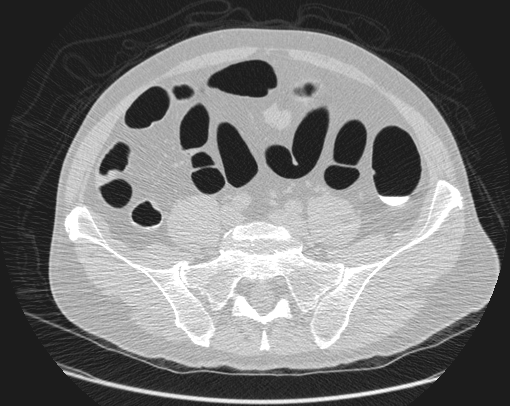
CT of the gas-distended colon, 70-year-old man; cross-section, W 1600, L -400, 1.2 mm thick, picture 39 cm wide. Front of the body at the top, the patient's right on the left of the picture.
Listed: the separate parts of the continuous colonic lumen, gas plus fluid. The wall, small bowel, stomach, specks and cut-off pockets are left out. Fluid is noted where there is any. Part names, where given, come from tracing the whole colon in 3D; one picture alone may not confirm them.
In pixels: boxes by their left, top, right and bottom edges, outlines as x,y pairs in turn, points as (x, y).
Patient supine (face up): fluid settles along the back wall.
Level: about 6 cm below the iliac crests. The open lumen of the colon shows in one place.
1. Junction of the sigmoid and descending colon, on the patient's left: (l=372, t=127, r=420, b=205); 3.6 cm wide; about 10% fluid, contrast-tagged, about 1020 HU, up to 9 mm deep, fluid at (l=380, t=194, r=407, b=205).